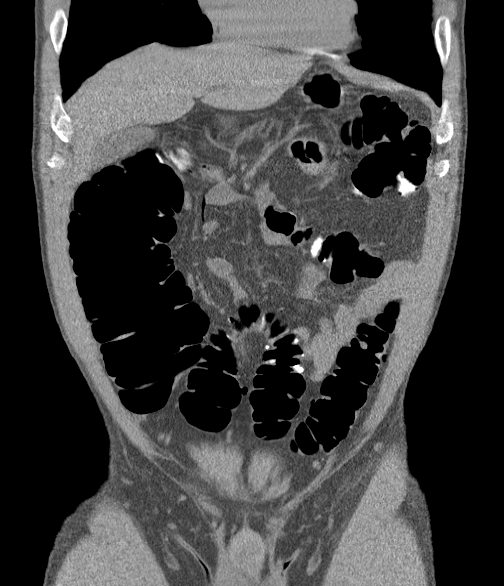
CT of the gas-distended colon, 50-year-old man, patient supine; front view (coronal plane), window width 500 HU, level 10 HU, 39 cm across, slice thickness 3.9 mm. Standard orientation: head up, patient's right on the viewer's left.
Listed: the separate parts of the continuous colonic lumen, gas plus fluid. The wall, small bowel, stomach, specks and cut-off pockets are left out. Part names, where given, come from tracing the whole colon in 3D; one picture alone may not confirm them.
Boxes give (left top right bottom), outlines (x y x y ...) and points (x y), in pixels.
Colon lumen: 12 pieces.
1. Colonic loop, on the patient's right: outline (146 153 174 174 182 200 177 210 167 204 172 213 154 206 155 217 175 224 168 239 149 237 148 249 166 247 171 261 164 265 173 267 156 283 161 287 179 273 191 298 175 303 172 311 194 304 207 325 199 341 179 344 171 354 197 346 191 364 130 386 108 372 102 345 134 336 140 328 97 339 93 325 102 318 86 314 69 226 72 213 83 215 75 198 84 183 99 189 95 175 114 166 126 175 126 163); 6.1 cm wide; no fluid.
2. Colonic loop, on the patient's right: outline (168 379 171 381 170 387 161 407 147 412 137 412 129 409 123 403 120 395 121 392 147 390); 1.7 cm wide; filled with gas.
3. Colonic loop, on the patient's right: outline (208 347 229 354 231 369 235 373 225 368 220 372 233 378 239 389 239 399 235 405 214 405 216 410 226 411 229 415 228 421 217 429 201 427 191 422 181 409 180 402 183 395 198 391 196 386 189 386 190 374 194 370 211 370 209 366 201 364 211 361 206 357 205 350); 2.5 cm wide; filled with gas.
4. Colonic loop, near the midline: outline (286 338 288 340 285 344 298 351 287 357 298 362 287 364 287 372 299 375 304 386 298 395 289 390 285 392 287 400 297 403 297 410 289 418 278 416 275 419 276 423 288 425 284 432 273 436 268 433 259 435 255 425 263 425 265 421 254 419 256 409 251 397 255 391 263 391 267 386 256 386 254 379 265 375 263 371 258 371 262 366 278 366 277 357 264 358 265 354 279 348 281 345 277 342); 2.4 cm wide; gas, with bright residue at its wall.
5. Colonic loop, on the patient's left: outline (301 424 304 425 311 440 316 446 313 450 308 452 303 451 296 440 296 431); 1.1 cm wide; no fluid.
6. Colonic loop, on the patient's left: outline (362 326 374 328 387 336 384 340 377 339 381 349 371 353 377 361 372 361 376 368 372 381 366 382 358 376 355 378 365 391 364 401 352 409 352 420 344 435 340 438 334 433 330 435 336 444 328 450 307 419 319 424 320 419 311 413 312 404 333 400 333 396 323 392 322 387 328 378 337 377 336 371 342 369 338 363 342 349 350 349 353 339 360 350 369 349 369 341 360 336 371 336 358 330); 2.4 cm wide; filled with gas.
7. Colonic loop, on the patient's left: outline (341 234 350 235 357 243 355 251 362 253 359 266 363 263 366 256 368 259 378 259 382 263 381 270 377 276 373 277 361 274 355 266 352 266 349 270 351 275 350 280 337 282 331 278 331 271 336 256 337 239); 1.7 cm wide; gas-filled, no fluid.
8. Colonic loop, on the patient's left: outline (366 97 384 97 388 100 379 107 381 112 393 103 405 116 399 129 401 145 418 127 424 127 428 132 428 154 407 153 409 158 425 161 419 182 400 168 387 182 379 182 381 190 377 195 357 193 356 190 363 191 352 179 353 173 357 171 372 178 360 166 361 162 377 153 378 144 393 142 385 129 378 138 377 124 372 130 372 139 365 140 361 103); 2.3 cm wide; almost all gas.
9. Colonic loop, on the patient's left: (353 122 360 144); 0.6 cm wide; gas only.
10. Colonic loop, on the patient's left: (376 315 393 331); 0.9 cm wide; no fluid.
11. Colonic loop, on the patient's left: (387 305 396 316); 0.6 cm wide; filled with gas.
12. Colonic loop, on the patient's left: outline (396 175 408 179 410 182 414 184 416 186 416 192 407 195 401 193 395 186 395 184 398 182); 1.2 cm wide; filled with fluid, contrast-tagged, about 840 HU.